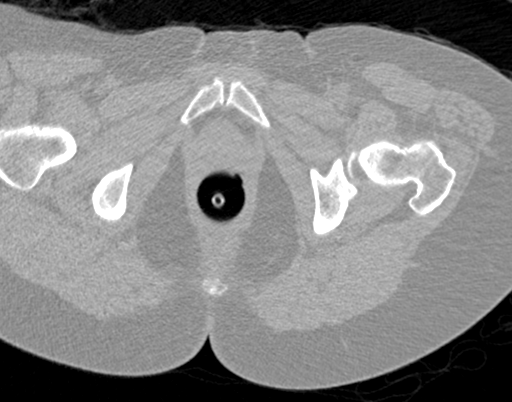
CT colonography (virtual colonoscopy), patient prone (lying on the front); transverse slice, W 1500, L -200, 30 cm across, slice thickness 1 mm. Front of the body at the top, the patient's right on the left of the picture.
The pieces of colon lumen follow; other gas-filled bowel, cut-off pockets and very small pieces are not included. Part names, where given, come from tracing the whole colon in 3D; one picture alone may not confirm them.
In pixels: boxes by their left, top, right and bottom edges, outlines as x,y pairs in turn, points as (x, y).
The slice lies about 15 cm below the iliac crests. The open lumen of the colon shows in one place.
1. Rectum: (l=198, t=175, r=243, b=218); 2.5 cm wide; no fluid.